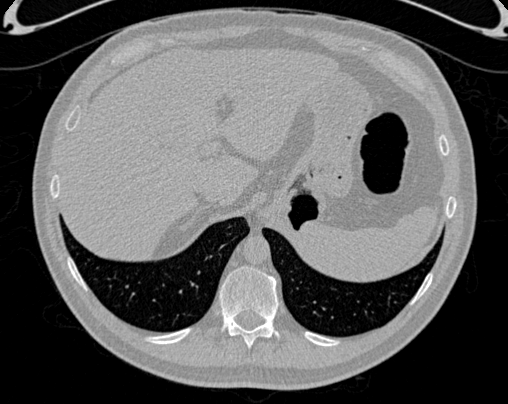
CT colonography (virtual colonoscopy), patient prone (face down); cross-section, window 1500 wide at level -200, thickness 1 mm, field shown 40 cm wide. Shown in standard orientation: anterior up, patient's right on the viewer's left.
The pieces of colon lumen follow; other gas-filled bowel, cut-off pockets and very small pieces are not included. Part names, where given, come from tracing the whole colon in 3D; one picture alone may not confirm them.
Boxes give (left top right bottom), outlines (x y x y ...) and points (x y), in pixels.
The slice lies about 21 cm above the top of the iliac crests. Colon lumen: one piece.
Left colic (splenic) flexure, on the patient's left, at (361 113 407 193): 3.3 cm wide, no fluid.